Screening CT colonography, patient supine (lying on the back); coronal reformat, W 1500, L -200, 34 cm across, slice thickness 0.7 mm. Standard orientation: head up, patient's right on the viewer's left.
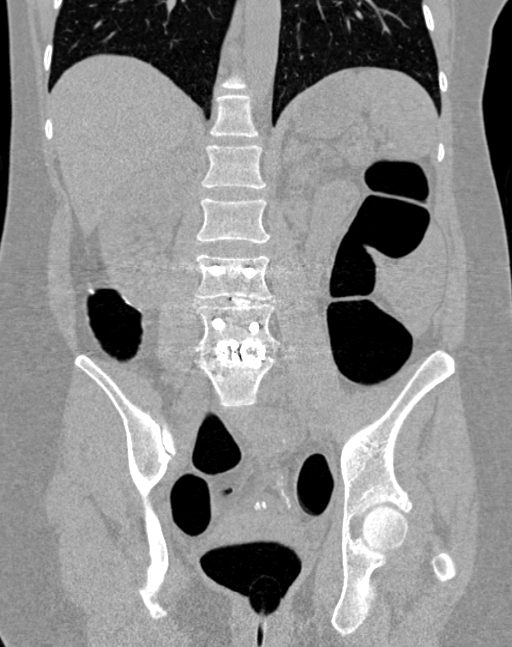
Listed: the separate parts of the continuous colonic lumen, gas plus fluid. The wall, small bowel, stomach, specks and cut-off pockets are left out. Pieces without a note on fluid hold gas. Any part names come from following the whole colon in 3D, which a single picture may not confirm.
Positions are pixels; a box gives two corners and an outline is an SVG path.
8 separate pieces of colon lumen.
1. Colon, on the patient's right: x1=88 y1=289 x2=141 y2=360; 3.0 cm wide; gas, with bright residue at its wall.
2. Colon, on the patient's right: x1=171 y1=474 x2=209 y2=535; 2.5 cm wide.
3. Colon, on the patient's right: x1=193 y1=416 x2=240 y2=473; 2.8 cm wide.
4. Rectum, near the midline: outline M253 543L283 546L300 562L299 572L269 612L262 606L255 610L249 596L220 584L201 565V558L209 551Z; 3.8 cm wide.
5. Colon, on the patient's left: x1=298 y1=454 x2=332 y2=514; 2.3 cm wide.
6. Colon, on the patient's left: x1=327 y1=300 x2=411 y2=384; 4.8 cm wide.
7. Colon, on the patient's left: outline M370 195L424 208L428 213L426 228L417 245L400 257H391L363 243L374 265L372 289L368 294L333 296L330 282L338 249Z; 3.7 cm wide.
8. Colon, on the patient's left: x1=365 y1=162 x2=427 y2=200; 2.2 cm wide.